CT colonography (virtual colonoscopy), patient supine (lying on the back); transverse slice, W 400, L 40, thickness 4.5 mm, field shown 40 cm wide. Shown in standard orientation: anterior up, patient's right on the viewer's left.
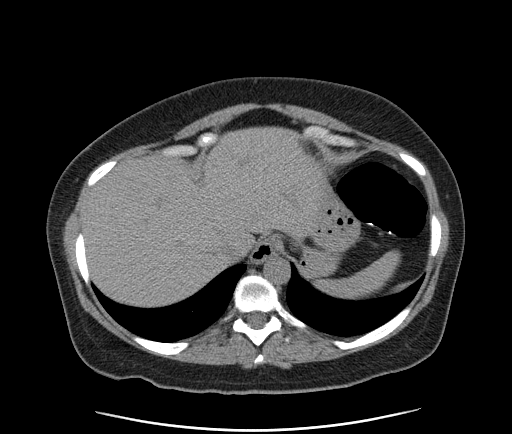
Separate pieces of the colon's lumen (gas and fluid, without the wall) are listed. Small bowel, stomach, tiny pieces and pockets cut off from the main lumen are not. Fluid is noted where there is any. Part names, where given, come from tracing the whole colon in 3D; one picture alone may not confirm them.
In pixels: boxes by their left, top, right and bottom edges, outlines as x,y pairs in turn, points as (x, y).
Level: about 21 cm above the iliac crests. Colon lumen: one piece.
1. Left colic (splenic) flexure, on the patient's left: (l=339, t=164, r=425, b=234); 4.3 cm wide.